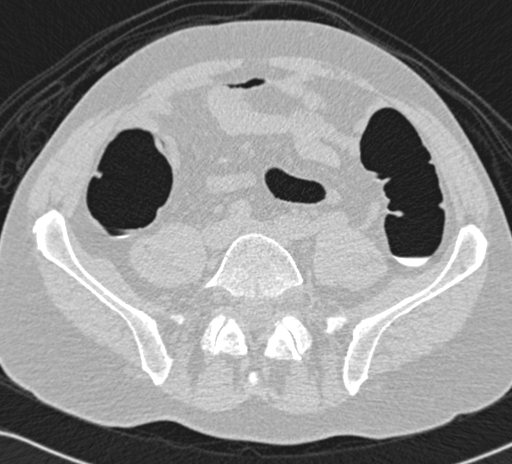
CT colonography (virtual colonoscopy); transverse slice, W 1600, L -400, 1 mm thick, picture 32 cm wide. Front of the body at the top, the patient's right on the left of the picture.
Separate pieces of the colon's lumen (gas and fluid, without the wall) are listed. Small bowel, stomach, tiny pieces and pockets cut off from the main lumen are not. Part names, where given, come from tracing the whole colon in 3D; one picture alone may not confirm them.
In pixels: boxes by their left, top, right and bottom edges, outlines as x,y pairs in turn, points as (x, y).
Patient supine (face up): fluid settles along the posterior wall.
Level: about 3 cm below the iliac crests. Colon lumen: 2 pieces.
1. Loop of colon, on the patient's right: (l=87, t=129, r=171, b=238); 4.3 cm wide; a trace of fluid.
2. Loop of colon, on the patient's left: outline (384,108,397,111,413,127,429,154,427,162,434,168,441,194,437,204,443,211,440,241,419,265,408,265,395,258,385,221,388,215,398,218,404,212,388,207,391,199,384,186,391,177,380,178,361,159,362,136,372,116); 3.6 cm wide; a little fluid, tagged (670 HU), up to 7 mm deep, fluid at (l=395, t=255, r=428, b=265).
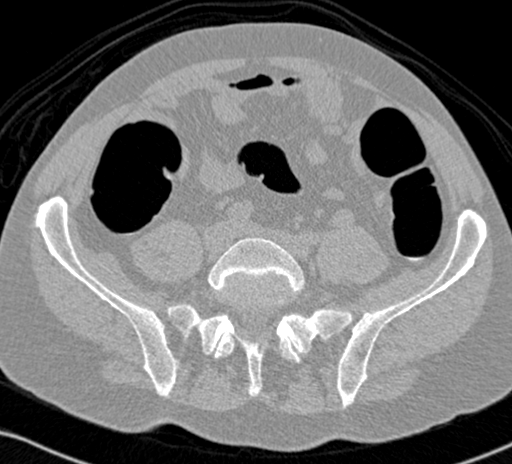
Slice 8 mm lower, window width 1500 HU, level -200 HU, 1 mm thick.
3 separate pieces of colon lumen.
1. Loop of colon, on the patient's right: (l=91, t=121, r=180, b=232); 4.4 cm wide; filled with gas.
2. Loop of colon, on the patient's left: (l=361, t=108, r=424, b=176); 3.6 cm wide; gas-filled, no fluid.
3. Loop of colon, on the patient's left: (l=391, t=168, r=441, b=261); 2.9 cm wide; under 5% fluid, tagged (240 HU), up to 4 mm deep, fluid at (l=406, t=255, r=422, b=261).
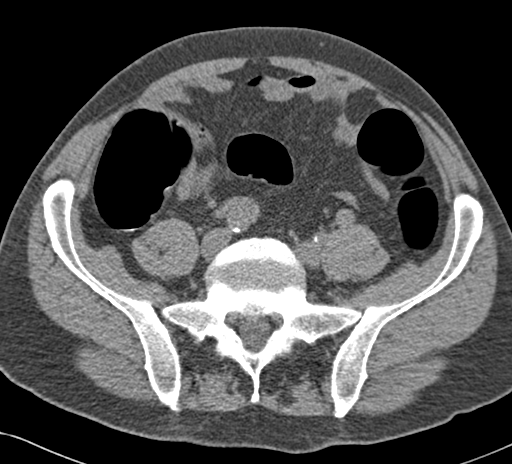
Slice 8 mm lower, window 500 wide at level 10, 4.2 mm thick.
4 separate pieces of colon lumen.
1. Loop of colon, on the patient's right: (l=95, t=111, r=177, b=227); 4.2 cm wide; gas only.
2. Loop of colon, on the patient's right: (l=176, t=129, r=188, b=157); 0.5 cm wide; gas only.
3. Loop of colon, on the patient's left: (l=358, t=110, r=421, b=170); 3.3 cm wide; gas only.
4. Loop of colon, on the patient's left: (l=401, t=189, r=435, b=245); 2.1 cm wide; gas-filled, no fluid.